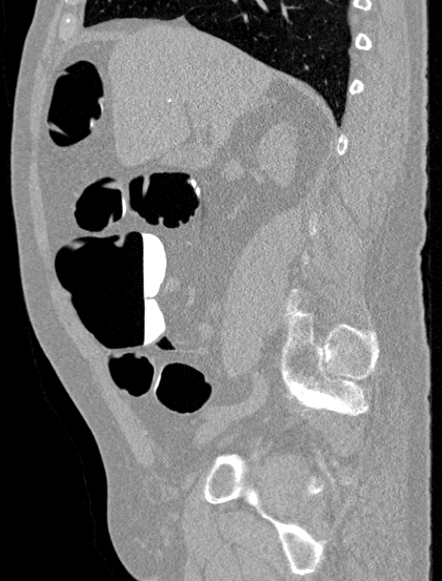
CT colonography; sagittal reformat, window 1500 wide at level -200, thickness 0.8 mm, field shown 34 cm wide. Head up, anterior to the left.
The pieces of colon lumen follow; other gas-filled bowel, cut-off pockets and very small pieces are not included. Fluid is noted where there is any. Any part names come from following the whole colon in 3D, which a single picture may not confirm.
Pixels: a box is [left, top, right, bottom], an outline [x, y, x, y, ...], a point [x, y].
The fluid lies against the posterior wall of the bowel, so the patient is supine (face up).
The plane lies 5 cm right of the midline. Colon lumen: 6 pieces.
1. Transverse colon: [48, 61, 102, 145]; 3.5 cm wide.
2. Cecum: [55, 232, 165, 348]; 6.1 cm wide; 20% of it is fluid, contrast-tagged, about 900 HU, up to 20 mm deep, fluid at [140, 233, 165, 344].
3. Transverse colon: [75, 178, 121, 230]; 2.6 cm wide; gas-filled; some tagged residue lies along the wall.
4. Sigmoid colon: [109, 353, 152, 395]; 2.6 cm wide.
5. Transverse colon running into the right colic (hepatic) flexure: [129, 172, 198, 227]; 3.3 cm wide; a little fluid, tagged (630 HU), up to 8 mm deep, fluid at [189, 179, 198, 192].
6. Sigmoid colon: [157, 364, 210, 412]; 3.4 cm wide; gas-filled; some tagged residue lies along the wall.